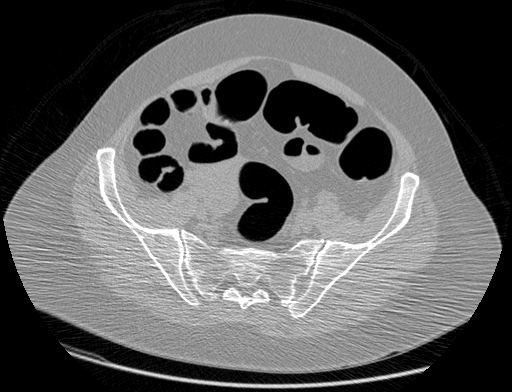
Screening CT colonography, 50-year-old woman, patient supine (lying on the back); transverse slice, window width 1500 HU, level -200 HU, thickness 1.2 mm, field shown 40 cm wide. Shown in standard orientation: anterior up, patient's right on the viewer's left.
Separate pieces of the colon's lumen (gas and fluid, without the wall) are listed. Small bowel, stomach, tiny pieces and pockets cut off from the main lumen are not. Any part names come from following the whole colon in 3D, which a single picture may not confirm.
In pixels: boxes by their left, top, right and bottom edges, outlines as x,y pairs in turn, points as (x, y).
Level: about 6 cm below the iliac crests. Colon lumen: 4 pieces.
| Part | Side | Place | Width | Content |
| --- | --- | --- | --- | --- |
| sigmoid colon | near the midline | (l=215, t=70, r=266, b=120) | 3.5 cm | filled with gas |
| sigmoid colon near the rectum | near the midline | (l=238, t=162, r=292, b=240) | 2.8 cm | no fluid |
| sigmoid colon | on the patient's left | outline (291,80,310,84,336,96,346,108,354,111,356,123,342,141,334,142,315,135,308,129,310,124,302,124,298,115,293,120,295,127,288,132,275,129,267,121,263,111,270,92) | 3.2 cm | no fluid |
| junction of the sigmoid and descending colon | on the patient's left | (l=340, t=128, r=391, b=178) | 3.4 cm | no fluid |
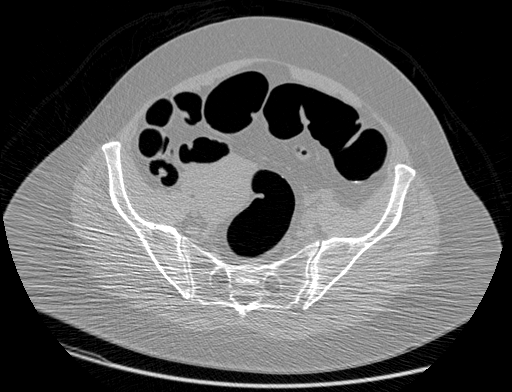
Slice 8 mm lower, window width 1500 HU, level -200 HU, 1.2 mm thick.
3 separate pieces of colon lumen.
| Part | Side | Place | Width | Content |
| --- | --- | --- | --- | --- |
| sigmoid colon | near the midline | (l=204, t=72, r=267, b=132) | 3.5 cm | gas-filled, no fluid |
| sigmoid colon near the rectum | near the midline | outline (261,170,275,173,286,181,293,195,293,210,286,230,275,244,254,256,241,255,231,248,228,229,255,199,265,197,252,187,254,176) | 3.6 cm | no fluid |
| sigmoid colon near the descending colon | on the patient's left | outline (284,84,311,88,354,109,358,116,354,124,360,126,342,148,349,147,363,131,373,129,386,146,380,166,364,179,348,179,341,174,329,149,312,136,308,128,311,122,302,104,298,109,301,131,288,138,275,136,263,109,272,90) | 3.4 cm | gas only |
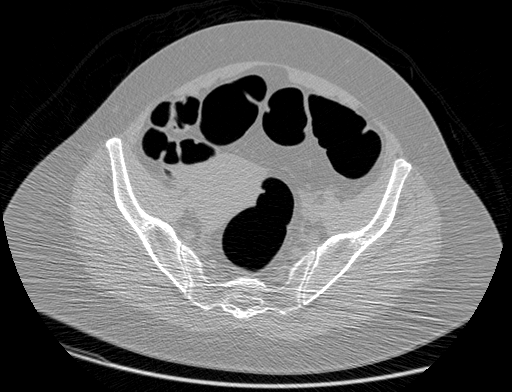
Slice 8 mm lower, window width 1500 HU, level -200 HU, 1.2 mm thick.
4 separate pieces of colon lumen.
| Part | Side | Place | Width | Content |
| --- | --- | --- | --- | --- |
| sigmoid colon | near the midline | (l=200, t=75, r=265, b=144) | 3.9 cm | gas-filled, no fluid |
| rectosigmoid region | near the midline | outline (269,178,286,185,292,197,292,211,278,249,267,263,260,268,252,267,252,270,228,258,223,249,223,235,234,217,257,205,260,194,266,191,262,187,263,182) | 4.3 cm | gas only |
| sigmoid colon | near the midline | (l=263, t=88, r=306, b=145) | 3.0 cm | gas only |
| sigmoid colon near the descending colon | on the patient's left | outline (311,95,350,109,365,122,360,131,362,135,372,131,378,136,379,153,367,172,352,178,334,168,327,149,319,144,313,132,309,108) | 3.5 cm | filled with gas |